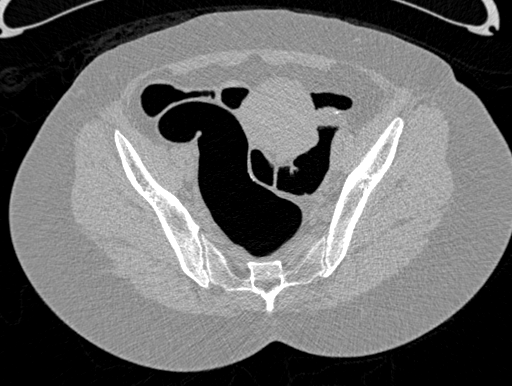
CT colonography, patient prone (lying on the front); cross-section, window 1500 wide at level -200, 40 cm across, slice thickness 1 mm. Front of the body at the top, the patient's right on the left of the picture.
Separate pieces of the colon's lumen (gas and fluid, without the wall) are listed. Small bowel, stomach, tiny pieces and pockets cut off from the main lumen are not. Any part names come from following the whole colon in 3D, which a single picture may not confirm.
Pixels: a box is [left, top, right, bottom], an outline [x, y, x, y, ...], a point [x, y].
Height: about 8 cm below the iliac crests. The open lumen of the colon shows in one place.
1. Sigmoid colon near the rectum, near the midline: outline [190, 102, 212, 104, 231, 114, 246, 139, 246, 172, 251, 181, 300, 210, 300, 223, 294, 233, 265, 255, 254, 255, 234, 242, 214, 220, 199, 186, 198, 139, 202, 131, 196, 130, 185, 141, 173, 141, 160, 132, 163, 115]; 4.8 cm wide; filled with gas.